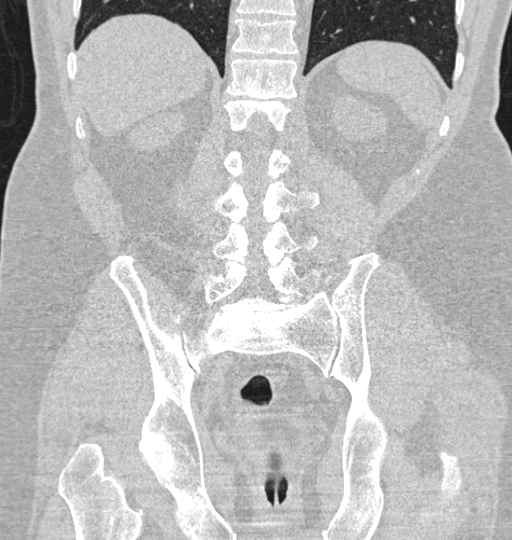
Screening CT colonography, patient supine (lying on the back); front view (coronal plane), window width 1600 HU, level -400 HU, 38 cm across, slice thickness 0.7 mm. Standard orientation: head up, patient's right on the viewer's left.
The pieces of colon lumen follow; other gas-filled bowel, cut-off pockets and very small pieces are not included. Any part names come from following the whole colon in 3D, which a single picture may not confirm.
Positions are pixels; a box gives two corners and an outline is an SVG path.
Colon lumen: one piece.
Colonic loop, near the midline, at x1=241 y1=376 x2=271 y2=403: 1.6 cm wide, no fluid.